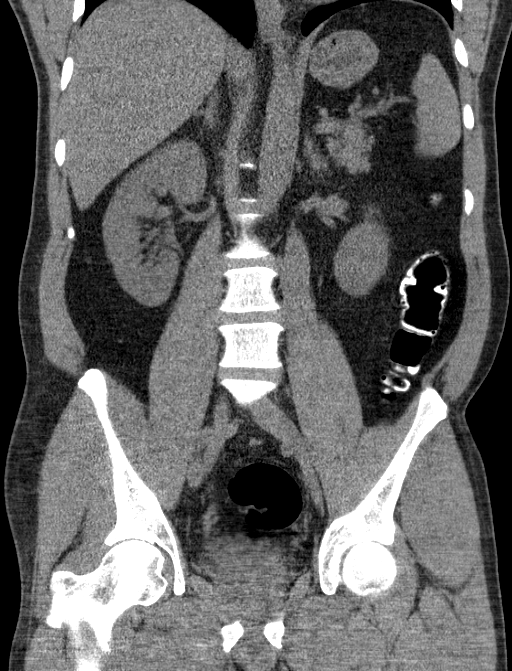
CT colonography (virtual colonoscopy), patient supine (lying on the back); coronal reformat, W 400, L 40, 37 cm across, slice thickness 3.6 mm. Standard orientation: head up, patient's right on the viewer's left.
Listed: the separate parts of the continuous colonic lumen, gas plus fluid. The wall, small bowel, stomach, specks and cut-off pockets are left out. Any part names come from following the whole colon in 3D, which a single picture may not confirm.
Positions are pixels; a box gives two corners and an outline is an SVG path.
3 separate pieces of colon lumen.
1. Sigmoid colon near the rectum, near the midline: outline M255 465L279 469L293 482L299 494L300 507L290 522L280 527L268 524L264 518L270 511L266 502L256 504L240 501L234 496L232 487L238 473Z; 2.8 cm wide; gas-filled, no fluid.
2. Junction of the sigmoid and descending colon, on the patient's left: x1=386 y1=374 x2=408 y2=390; 0.8 cm wide; both gas and fluid.
3. Descending colon, on the patient's left: outline M428 253H438L443 259L447 273L444 299L433 336L422 337L428 340L423 351L409 363L400 362L394 359L393 348L398 333L406 330L402 321L407 306L402 300L401 287L410 277L408 271Z; 3.0 cm wide; part gas, part fluid.